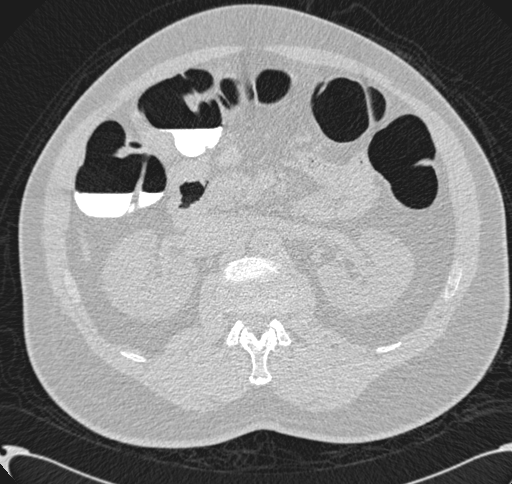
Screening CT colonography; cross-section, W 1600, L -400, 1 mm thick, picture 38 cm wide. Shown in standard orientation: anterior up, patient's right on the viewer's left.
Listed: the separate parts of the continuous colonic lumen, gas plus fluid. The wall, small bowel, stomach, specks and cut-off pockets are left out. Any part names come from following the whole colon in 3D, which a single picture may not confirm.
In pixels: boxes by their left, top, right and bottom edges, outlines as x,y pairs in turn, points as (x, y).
Patient supine: fluid settles along the posterior wall.
The slice lies about 8 cm above the top of the iliac crests. 7 separate pieces of colon lumen.
| Part | Side | Place | Width | Content |
| --- | --- | --- | --- | --- |
| colonic loop | on the patient's right | outline (107,121,116,122,124,133,123,145,112,153,113,157,123,159,137,154,144,157,133,193,143,191,147,160,151,156,158,160,165,177,161,194,154,202,142,206,142,198,132,196,129,210,117,216,90,215,77,202,76,178,85,162,88,141) | 4.3 cm | about 30% fluid, tagged (1020 HU), up to 20 mm deep, fluid at (l=77, t=190, r=161, b=216) |
| colonic loop | on the patient's right | outline (190,69,207,72,211,84,201,91,192,87,181,95,182,100,196,115,203,102,210,106,213,100,220,115,216,143,192,156,182,153,173,134,153,125,144,108,138,105,149,88,177,75,187,79,185,73) | 3.0 cm | about 25% fluid, tagged (1040 HU), up to 24 mm deep, fluid at (l=163, t=125, r=220, b=156) |
| colonic loop | near the midline | (l=221, t=79, r=236, b=103) | 1.0 cm | gas-filled, no fluid |
| colonic loop | near the midline | (l=256, t=70, r=289, b=102) | 2.2 cm | filled with gas |
| colonic loop | on the patient's left | (l=312, t=78, r=367, b=141) | 3.7 cm | gas-filled, no fluid |
| colonic loop | on the patient's left | (l=368, t=115, r=437, b=208) | 3.6 cm | gas-filled, no fluid |
| colonic loop | on the patient's left | outline (370,88,376,90,384,100,384,110,379,119,376,119,374,113,372,105,374,101,372,100) | 0.9 cm | filled with gas |